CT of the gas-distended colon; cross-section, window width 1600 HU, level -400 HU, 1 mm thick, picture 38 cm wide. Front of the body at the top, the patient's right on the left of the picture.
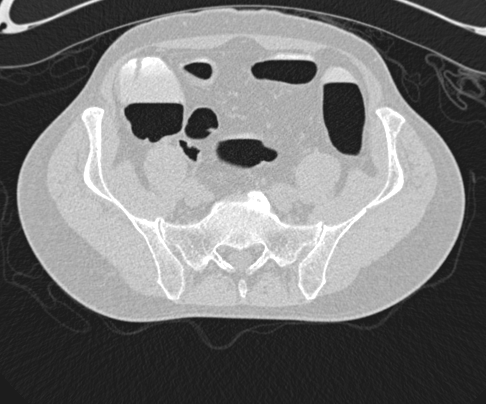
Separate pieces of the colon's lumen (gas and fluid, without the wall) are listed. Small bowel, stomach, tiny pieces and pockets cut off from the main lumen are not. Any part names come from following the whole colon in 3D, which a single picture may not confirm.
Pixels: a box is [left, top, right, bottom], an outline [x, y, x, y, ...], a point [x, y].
Patient prone (lying on the front): fluid settles along the front wall.
The slice lies about 5 cm below the iliac crests. Colon lumen: 4 pieces.
| Part | Side | Place | Width | Content |
| --- | --- | --- | --- | --- |
| loop of colon | on the patient's right | outline [200, 59, 205, 59, 210, 66, 211, 71, 209, 76, 206, 78, 197, 76, 185, 68, 185, 66, 192, 64, 196, 60] | 1.4 cm | about 10% fluid, tagged (230 HU), up to 4 mm deep, fluid at [198, 59, 207, 63] |
| loop of colon | near the midline | [218, 134, 276, 166] | 2.4 cm | about 10% fluid, about 110 HU, up to 5 mm deep, fluid at [230, 134, 256, 139] |
| loop of colon | on the patient's left | [252, 54, 315, 83] | 2.2 cm | fluid fills about 20%, contrast-tagged, about 240 HU, up to 6 mm deep, fluid at [268, 54, 312, 61] |
| loop of colon | on the patient's left | [323, 67, 364, 153] | 3.1 cm | 15% of it is fluid, near 150 HU, up to 14 mm deep, fluid at [324, 67, 355, 84] |